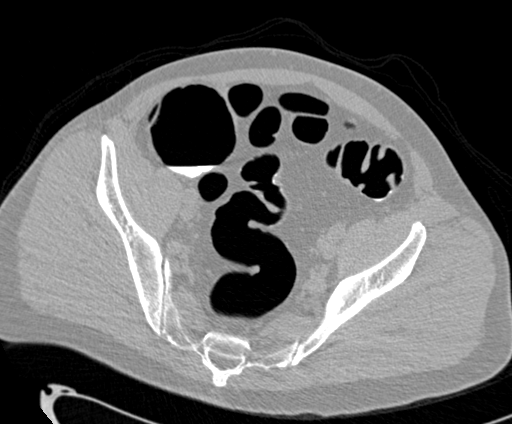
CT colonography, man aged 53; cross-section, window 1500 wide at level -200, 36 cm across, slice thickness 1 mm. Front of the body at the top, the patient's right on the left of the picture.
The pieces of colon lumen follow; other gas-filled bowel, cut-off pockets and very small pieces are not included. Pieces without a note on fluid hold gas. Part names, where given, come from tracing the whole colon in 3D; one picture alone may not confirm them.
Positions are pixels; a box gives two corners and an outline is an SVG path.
Position: supine (lying on the back), as the fluid layers on the posterior side.
The slice lies about 9 cm below the top of the iliac crests. 5 separate pieces of colon lumen.
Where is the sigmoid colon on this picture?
Sigmoid colon near the rectum, near the midline, x1=211 y1=191 x2=295 y2=316, 2.8 cm wide; near the midline, outline M269 155L275 156L278 160V166L272 174L270 182L277 187L278 192L283 198L282 207L266 199L263 190L251 187L258 182L252 179L246 180L241 173L243 167L248 162Z, 1.6 cm wide; on the patient's left, x1=327 y1=146 x2=339 y2=166, 0.7 cm wide; on the patient's left, outline M362 141L366 143L367 149L359 168L361 174L369 168L372 149L377 145L379 146L376 154L378 161L385 156L387 149L393 151L400 160L399 181H396V173L390 172L384 179L389 189L383 196L367 195L362 191L366 186L364 182L354 185L348 177L342 175L345 146L349 142Z, 1.5 cm wide.
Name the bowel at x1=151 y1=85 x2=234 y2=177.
Cecum, 5.4 cm wide, 5% of it is fluid, contrast-tagged, about 1000 HU, up to 9 mm deep, fluid at x1=167 y1=165 x2=213 y2=177.